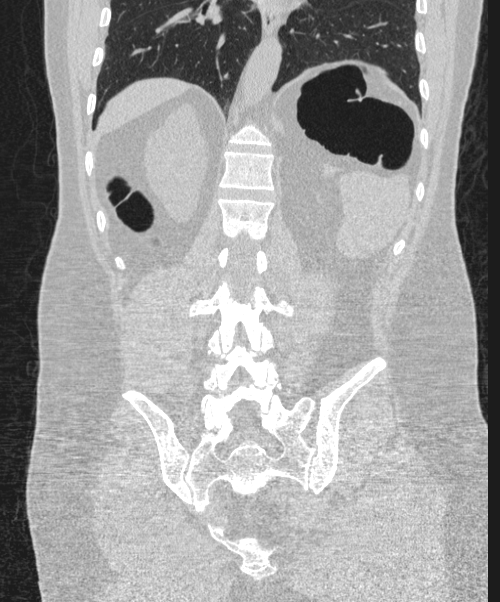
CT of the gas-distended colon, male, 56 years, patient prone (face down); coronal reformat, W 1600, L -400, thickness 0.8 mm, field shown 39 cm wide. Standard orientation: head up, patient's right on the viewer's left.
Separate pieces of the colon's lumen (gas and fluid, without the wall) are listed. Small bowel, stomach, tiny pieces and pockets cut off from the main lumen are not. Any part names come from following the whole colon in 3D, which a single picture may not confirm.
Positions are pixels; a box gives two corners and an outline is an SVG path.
The open lumen of the colon shows in 3 places.
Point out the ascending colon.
On the patient's right, outline M115 178L123 180L124 184L129 188L126 195L114 205L110 199L112 190H109L108 187L109 184Z, 1.2 cm wide, no fluid; on the patient's right, x1=117 y1=191 x2=152 y2=230, 2.4 cm wide, gas-filled, no fluid.
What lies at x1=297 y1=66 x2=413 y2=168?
Descending colon near the left colic (splenic) flexure, 4.4 cm wide, no fluid.